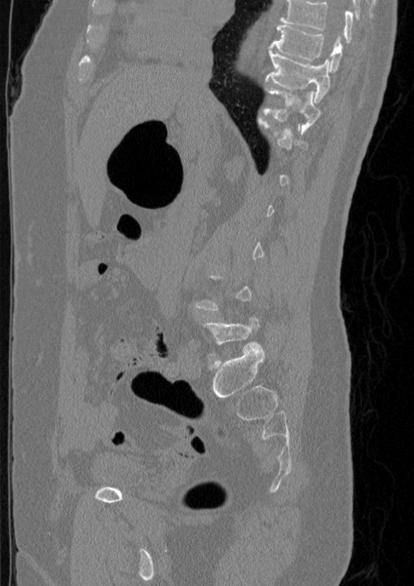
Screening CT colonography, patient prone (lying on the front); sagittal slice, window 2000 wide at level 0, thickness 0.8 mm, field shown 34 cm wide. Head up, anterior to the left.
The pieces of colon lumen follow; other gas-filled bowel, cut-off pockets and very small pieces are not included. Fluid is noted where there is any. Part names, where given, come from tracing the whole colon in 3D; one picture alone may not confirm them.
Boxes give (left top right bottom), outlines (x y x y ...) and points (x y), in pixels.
The plane lies 3 cm right of the midline. The open lumen of the colon shows in 3 places.
Hepatic flexure at (108 121 182 208): 5.3 cm wide. Sigmoid colon at outline (145 372 159 373 171 384 181 380 187 383 201 403 201 411 193 417 189 416 136 394 132 388 133 380 140 373): 2.4 cm wide. Rectum at (185 484 224 507): 1.9 cm wide.